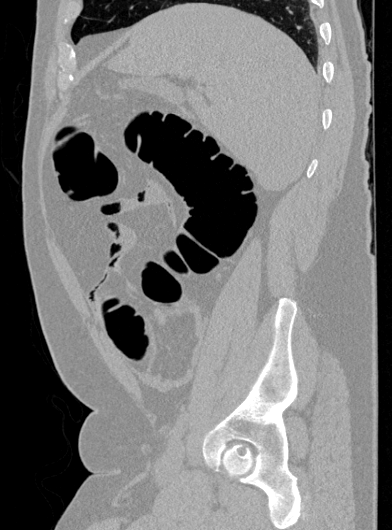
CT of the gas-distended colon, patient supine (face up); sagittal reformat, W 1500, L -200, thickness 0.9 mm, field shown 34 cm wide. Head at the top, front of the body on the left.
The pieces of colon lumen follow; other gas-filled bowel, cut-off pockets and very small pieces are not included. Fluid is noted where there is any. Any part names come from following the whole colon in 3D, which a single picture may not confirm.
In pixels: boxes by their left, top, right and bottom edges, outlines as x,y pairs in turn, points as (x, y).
The plane lies 7 cm right of the midline. The open lumen of the colon shows in 7 places.
1. Transverse colon near the hepatic flexure: (l=53, t=133, r=117, b=200); 3.3 cm wide.
2. Transverse colon: (l=56, t=127, r=73, b=139); 0.6 cm wide.
3. Sigmoid colon: outline (112,299,116,299,117,303,108,307,106,313,127,306,134,310,133,315,135,317,139,316,142,319,143,335,147,337,147,345,138,359,129,357,124,353,108,334,103,306,105,302); 2.9 cm wide.
4. Hepatic flexure running into the ascending colon: outline (154,111,162,115,162,122,168,114,188,122,190,128,183,137,195,130,200,132,203,142,207,136,214,139,218,151,209,157,211,161,223,154,232,160,229,170,240,165,246,171,244,176,252,187,240,193,253,193,256,212,230,255,218,256,184,227,194,207,187,204,152,160,148,163,140,158,141,135,136,135,134,151,126,144,129,124,141,114,151,115); 5.0 cm wide.
5. Cecum: (l=142, t=262, r=180, b=302); 2.6 cm wide.
6. Cecum near the ascending colon: outline (172,251,185,265,186,271,177,271,167,263,164,257,167,253); 1.1 cm wide.
7. Ascending colon near the cecum: outline (180,235,188,237,200,248,216,258,217,263,206,272,194,271,185,260,177,245,176,240); 2.0 cm wide.